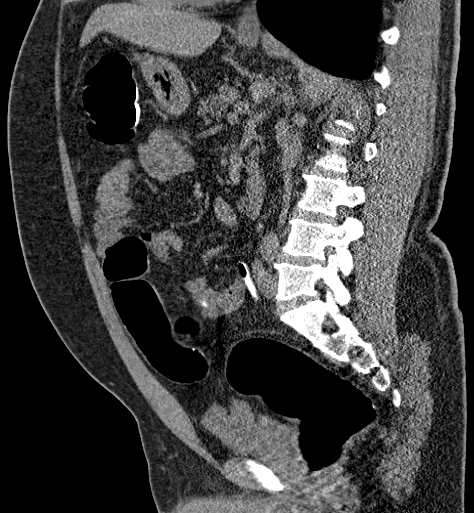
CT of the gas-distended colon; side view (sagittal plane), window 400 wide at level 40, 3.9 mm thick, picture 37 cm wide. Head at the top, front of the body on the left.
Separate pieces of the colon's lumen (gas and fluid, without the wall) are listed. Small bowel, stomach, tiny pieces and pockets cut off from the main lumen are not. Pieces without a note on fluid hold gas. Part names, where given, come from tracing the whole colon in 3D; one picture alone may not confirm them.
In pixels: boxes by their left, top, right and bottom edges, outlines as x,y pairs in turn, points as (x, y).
The fluid lies against the posterior wall of the bowel, so the patient is supine (face up).
The plane lies 2 cm left of the midline. The open lumen of the colon shows in 4 places.
Transverse colon at (l=84, t=55, r=139, b=141): 3.5 cm wide, about 5% fluid, contrast-tagged, about 590 HU, up to 6 mm deep, fluid at (l=132, t=98, r=139, b=125). Sigmoid colon at (l=104, t=239, r=145, b=279): 2.7 cm wide. Sigmoid colon at outline (134,282,145,283,153,292,166,320,168,340,182,350,200,355,204,370,199,377,188,381,169,377,155,367,139,345,123,321,113,296,114,284): 3.1 cm wide. Rectum near the sigmoid colon at outline (254,339,272,341,300,353,368,400,372,419,342,440,331,462,311,466,302,443,304,420,300,416,276,410,262,393,246,393,229,380,228,369,235,348): 4.7 cm wide.